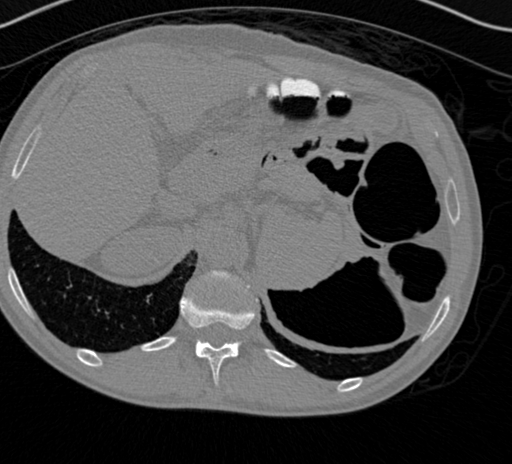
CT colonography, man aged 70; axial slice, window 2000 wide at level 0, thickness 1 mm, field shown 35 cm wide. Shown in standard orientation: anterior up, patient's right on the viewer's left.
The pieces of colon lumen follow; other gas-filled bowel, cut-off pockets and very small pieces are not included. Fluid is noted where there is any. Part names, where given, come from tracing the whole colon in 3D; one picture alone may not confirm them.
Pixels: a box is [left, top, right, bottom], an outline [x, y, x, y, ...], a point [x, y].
The fluid lies against the front wall of the bowel, so the patient is prone (face down).
The slice lies about 13 cm above the top of the iliac crests. Colon lumen: 4 pieces.
Transverse colon, on the patient's left, at [268, 78, 318, 118]: 2.4 cm wide, fluid fills about 55%, tagged bright, near 750 HU, up to 16 mm deep, fluid at [268, 78, 318, 100]. Transverse colon, on the patient's left, at [327, 90, 350, 115]: 1.5 cm wide, fluid fills about 25%, tagged (580 HU), up to 7 mm deep, fluid at [329, 90, 346, 99]. Transverse colon, on the patient's left, at [353, 143, 439, 241]: 4.8 cm wide. Descending colon, on the patient's left, at [388, 243, 445, 301]: 2.8 cm wide.